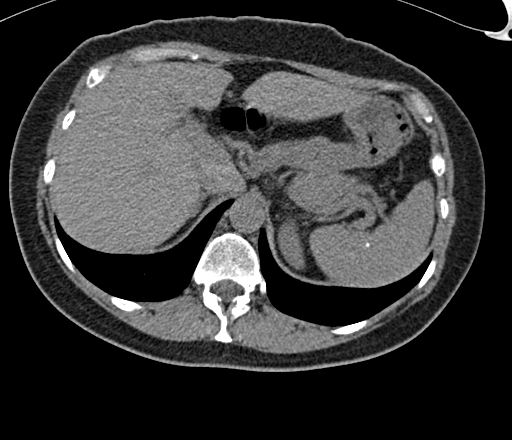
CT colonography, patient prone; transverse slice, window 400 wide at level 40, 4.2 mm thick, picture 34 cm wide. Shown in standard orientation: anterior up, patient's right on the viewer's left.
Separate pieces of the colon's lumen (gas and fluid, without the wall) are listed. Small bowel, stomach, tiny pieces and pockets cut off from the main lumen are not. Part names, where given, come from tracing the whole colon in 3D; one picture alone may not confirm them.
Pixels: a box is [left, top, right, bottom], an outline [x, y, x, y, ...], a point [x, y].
The slice lies about 16 cm above the iliac crests. One piece of colon lumen.
Transverse colon, near the midline, at [225, 112, 243, 126]: 0.8 cm wide, gas only.
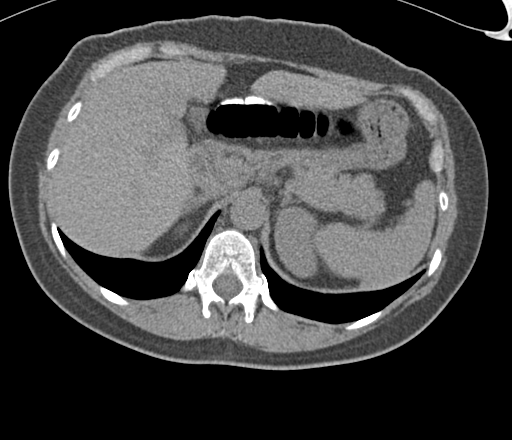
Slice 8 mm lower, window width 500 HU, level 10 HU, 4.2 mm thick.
The open lumen of the colon shows in 2 places.
Transverse colon near the right colic (hepatic) flexure, near the midline, at [209, 97, 296, 135]: 2.5 cm wide, about 15% fluid, tagged (410 HU), up to 7 mm deep, fluid at [222, 97, 270, 106]. Transverse colon, on the patient's left, at [301, 113, 313, 135]: 0.9 cm wide, gas only.
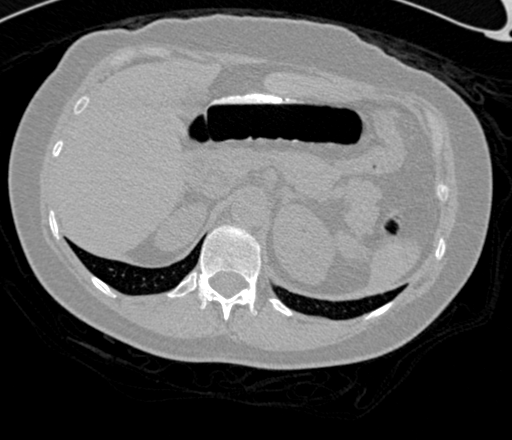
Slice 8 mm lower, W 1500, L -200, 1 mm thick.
The open lumen of the colon shows in one place.
Transverse colon near the right colic (hepatic) flexure, on the patient's left, at [190, 94, 361, 143]: 2.9 cm wide, fluid fills about 10%, tagged bright, near 480 HU, up to 9 mm deep, fluid at [212, 94, 304, 106].